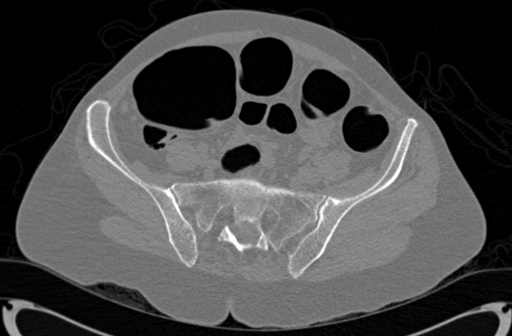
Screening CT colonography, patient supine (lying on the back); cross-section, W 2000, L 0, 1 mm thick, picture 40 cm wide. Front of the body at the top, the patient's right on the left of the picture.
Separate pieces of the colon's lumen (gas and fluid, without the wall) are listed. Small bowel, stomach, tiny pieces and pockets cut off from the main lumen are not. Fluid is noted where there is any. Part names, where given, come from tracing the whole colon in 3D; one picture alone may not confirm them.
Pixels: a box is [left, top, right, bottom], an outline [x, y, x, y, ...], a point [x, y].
Height: about 6 cm below the top of the iliac crests. The open lumen of the colon shows in 6 places.
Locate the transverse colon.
Near the midline, [240, 38, 291, 95], 3.8 cm wide; on the patient's left, [301, 103, 314, 117], 0.5 cm wide; on the patient's left, [303, 70, 349, 114], 2.9 cm wide.
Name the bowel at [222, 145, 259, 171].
Sigmoid colon, 1.6 cm wide.
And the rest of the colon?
Cecum, on the patient's right, [133, 46, 235, 128], 5.9 cm wide.
Sigmoid colon, on the patient's left, [343, 107, 388, 151], 2.8 cm wide.